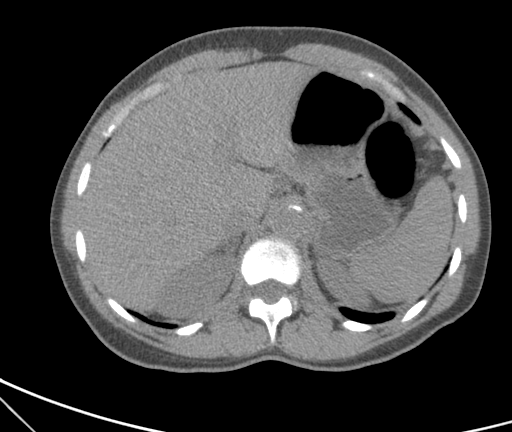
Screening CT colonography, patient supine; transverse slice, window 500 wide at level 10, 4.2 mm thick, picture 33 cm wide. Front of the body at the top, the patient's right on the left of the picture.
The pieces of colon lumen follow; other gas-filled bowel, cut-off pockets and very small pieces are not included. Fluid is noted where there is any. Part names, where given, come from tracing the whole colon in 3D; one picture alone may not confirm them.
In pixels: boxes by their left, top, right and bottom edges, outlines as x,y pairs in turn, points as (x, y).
Level: about 12 cm above the iliac crests. One piece of colon lumen.
| Part | Side | Place | Width |
| --- | --- | --- | --- |
| left colic (splenic) flexure | on the patient's left | (l=368, t=126, r=412, b=193) | 2.7 cm |